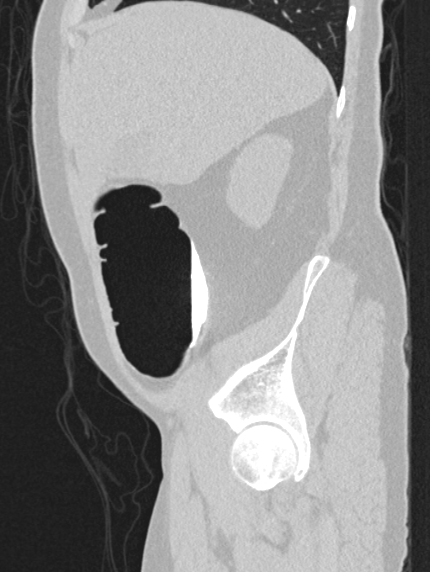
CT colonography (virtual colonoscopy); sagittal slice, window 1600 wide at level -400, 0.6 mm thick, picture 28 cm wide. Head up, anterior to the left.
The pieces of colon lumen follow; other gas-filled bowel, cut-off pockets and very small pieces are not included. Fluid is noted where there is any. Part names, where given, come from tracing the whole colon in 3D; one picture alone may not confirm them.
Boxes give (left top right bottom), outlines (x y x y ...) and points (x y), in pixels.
Patient supine (face up): fluid settles along the posterior wall.
The plane lies 9 cm right of the midline. The open lumen of the colon shows in one place.
1. Colon: (94 185 207 376); 6.3 cm wide; fluid fills about 10%, tagged bright, near 1710 HU, up to 12 mm deep, fluid at (189 244 207 345).